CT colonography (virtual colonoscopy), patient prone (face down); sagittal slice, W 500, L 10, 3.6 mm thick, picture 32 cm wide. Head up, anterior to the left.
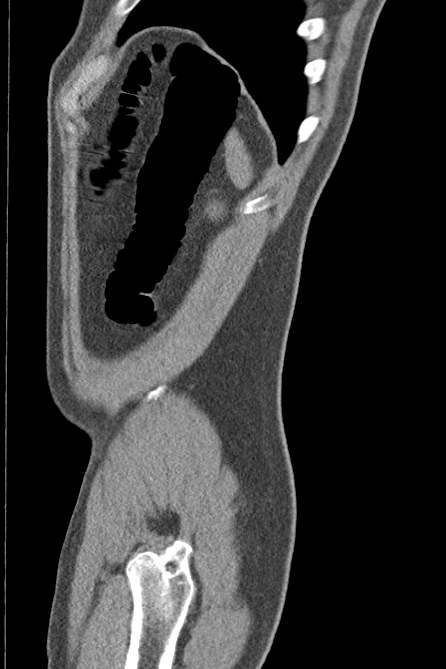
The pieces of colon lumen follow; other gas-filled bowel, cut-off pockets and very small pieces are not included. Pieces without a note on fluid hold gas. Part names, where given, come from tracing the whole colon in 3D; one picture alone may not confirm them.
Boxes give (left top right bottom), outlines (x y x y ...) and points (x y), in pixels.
The plane lies 14 cm left of the midline. Colon lumen: 2 pieces.
1. Descending colon near the left colic (splenic) flexure: outline (182 45 198 49 234 75 238 92 232 97 235 105 227 109 233 112 233 118 190 196 181 223 183 232 162 274 149 290 140 289 135 294 148 298 152 309 138 320 119 320 107 310 108 281 117 271 115 266 131 234 139 233 134 228 139 215 139 176 161 132 171 85 184 75 172 69 174 56); 4.6 cm wide.
2. Left colic (splenic) flexure: (130 63 148 83); 1.2 cm wide.